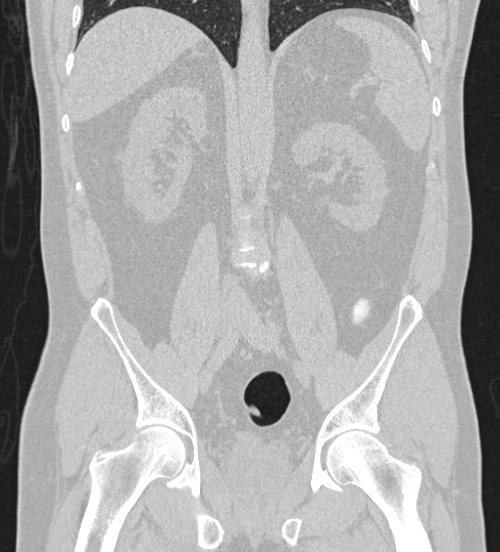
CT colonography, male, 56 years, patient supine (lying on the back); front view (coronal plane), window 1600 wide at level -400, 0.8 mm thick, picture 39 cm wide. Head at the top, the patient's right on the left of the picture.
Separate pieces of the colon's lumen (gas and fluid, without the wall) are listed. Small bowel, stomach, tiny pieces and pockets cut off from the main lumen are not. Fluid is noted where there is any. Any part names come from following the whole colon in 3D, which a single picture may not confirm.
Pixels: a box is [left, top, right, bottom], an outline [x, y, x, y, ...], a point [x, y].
The open lumen of the colon shows in one place.
| Part | Side | Place | Width |
| --- | --- | --- | --- |
| upper rectum or lowest sigmoid colon | near the midline | [245, 372, 289, 425] | 2.9 cm |